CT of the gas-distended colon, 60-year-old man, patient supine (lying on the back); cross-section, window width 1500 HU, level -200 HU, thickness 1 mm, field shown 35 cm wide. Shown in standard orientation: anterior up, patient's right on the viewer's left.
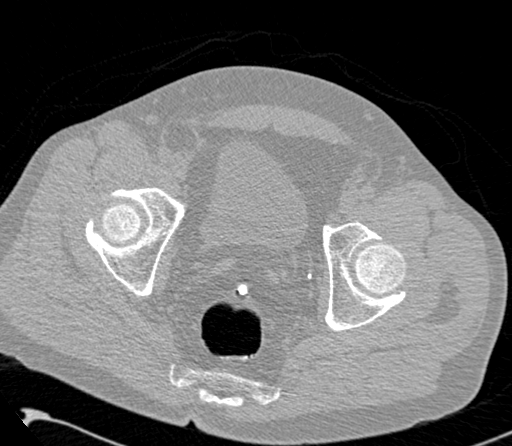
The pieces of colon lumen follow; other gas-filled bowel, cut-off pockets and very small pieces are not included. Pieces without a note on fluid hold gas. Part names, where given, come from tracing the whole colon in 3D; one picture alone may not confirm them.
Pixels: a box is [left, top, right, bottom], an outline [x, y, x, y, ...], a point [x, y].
The slice lies about 13 cm below the top of the iliac crests. The open lumen of the colon shows in one place.
Rectum, near the midline, at [202, 305, 260, 359]: 3.0 cm wide, under 5% fluid, tagged bright, near 210 HU, up to 4 mm deep, fluid at [237, 354, 248, 359].